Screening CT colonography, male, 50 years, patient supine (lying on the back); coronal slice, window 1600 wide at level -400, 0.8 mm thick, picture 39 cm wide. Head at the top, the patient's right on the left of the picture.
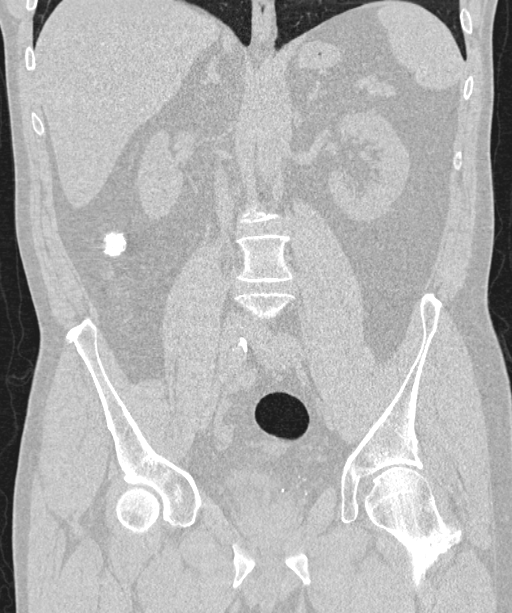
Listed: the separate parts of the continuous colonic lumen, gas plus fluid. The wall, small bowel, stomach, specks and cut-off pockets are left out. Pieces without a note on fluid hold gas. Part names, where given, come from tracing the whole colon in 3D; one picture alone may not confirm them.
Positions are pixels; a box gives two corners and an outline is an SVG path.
The open lumen of the colon shows in 2 places.
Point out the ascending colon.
On the patient's right, x1=104 y1=234 x2=125 y2=255, 1.3 cm wide, fluid-filled, almost no gas, tagged bright, near 1330 HU.
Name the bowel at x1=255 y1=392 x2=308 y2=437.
Sigmoid colon, 3.1 cm wide.